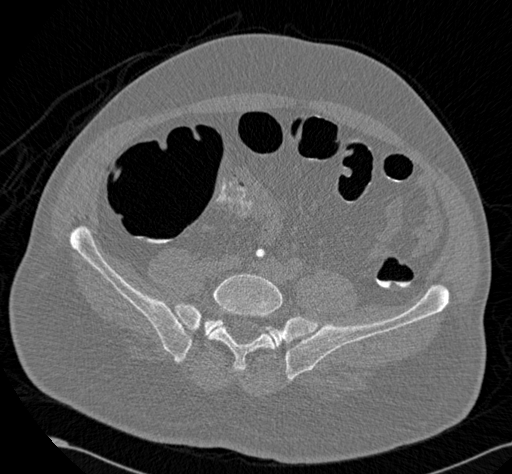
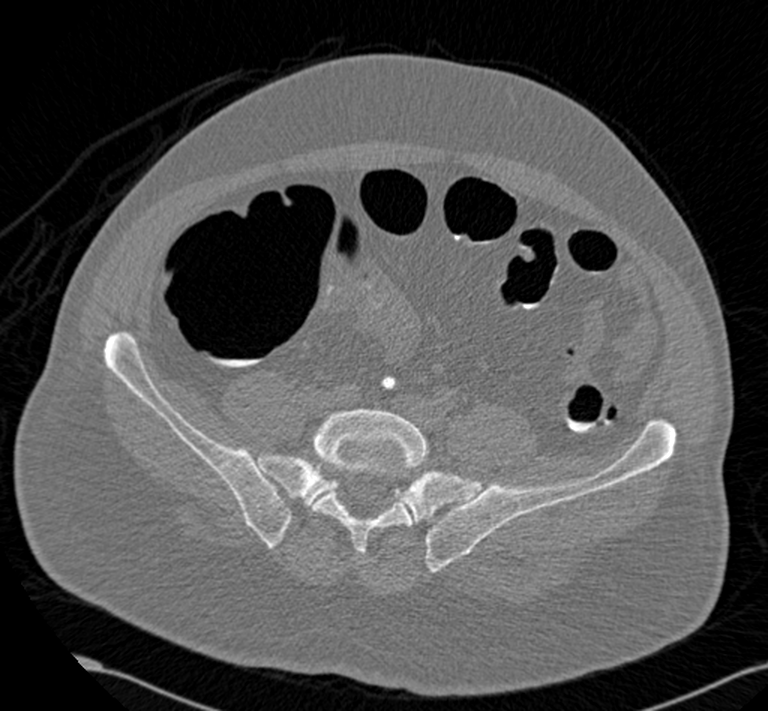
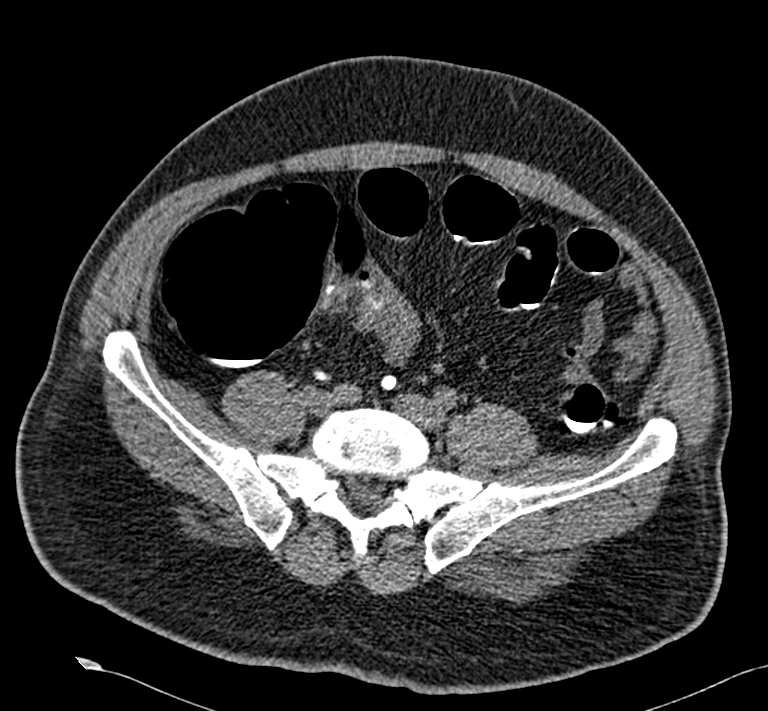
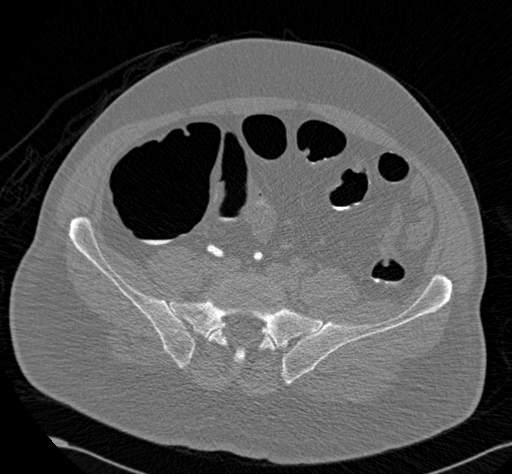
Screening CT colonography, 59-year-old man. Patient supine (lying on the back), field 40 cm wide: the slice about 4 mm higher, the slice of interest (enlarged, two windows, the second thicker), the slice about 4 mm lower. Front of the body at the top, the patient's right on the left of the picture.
Level: about 4 cm below the top of the iliac crests.
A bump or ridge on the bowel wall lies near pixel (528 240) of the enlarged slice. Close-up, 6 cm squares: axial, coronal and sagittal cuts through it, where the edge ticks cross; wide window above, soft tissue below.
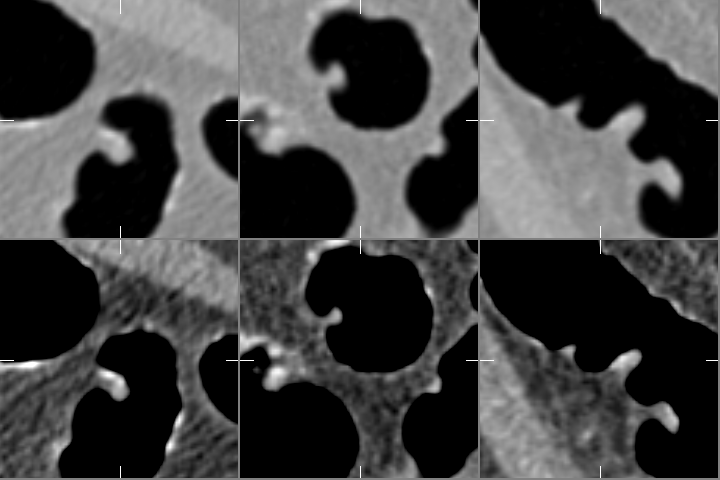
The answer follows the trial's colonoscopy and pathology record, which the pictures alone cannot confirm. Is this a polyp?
No polyp was recorded on CT or at colonoscopy, so this is likely a fold or residue.